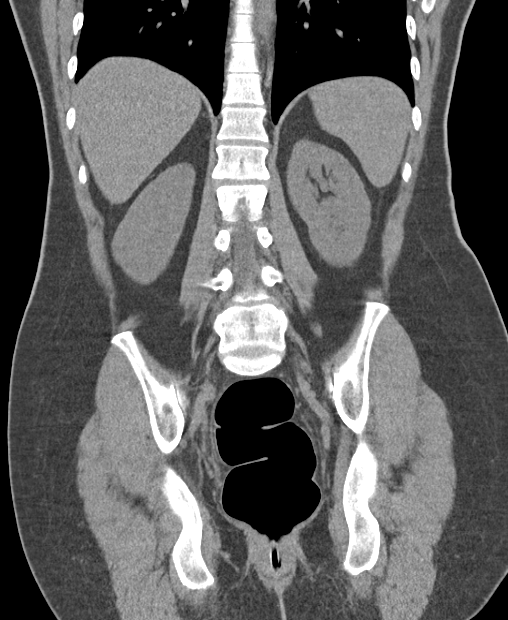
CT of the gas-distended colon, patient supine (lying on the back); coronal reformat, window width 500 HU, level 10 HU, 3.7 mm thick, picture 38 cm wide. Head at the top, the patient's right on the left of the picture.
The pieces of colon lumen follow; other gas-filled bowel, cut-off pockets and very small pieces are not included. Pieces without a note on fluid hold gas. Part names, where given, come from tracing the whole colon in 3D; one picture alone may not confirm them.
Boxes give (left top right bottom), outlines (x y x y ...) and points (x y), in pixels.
One piece of colon lumen.
Rectum near the sigmoid colon, near the midline, at (216 380 319 535): 5.2 cm wide.